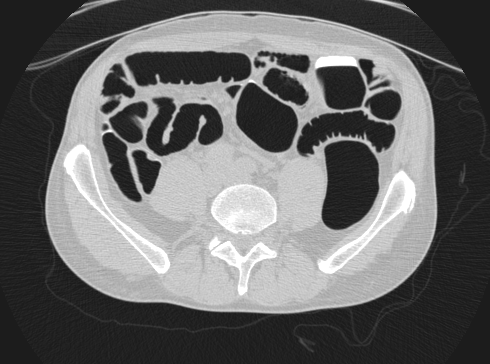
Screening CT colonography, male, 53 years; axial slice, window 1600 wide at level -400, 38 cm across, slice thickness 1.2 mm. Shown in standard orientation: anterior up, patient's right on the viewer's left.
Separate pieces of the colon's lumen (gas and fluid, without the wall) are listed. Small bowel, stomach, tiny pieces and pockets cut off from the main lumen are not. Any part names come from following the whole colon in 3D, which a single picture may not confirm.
Positions are pixels; a box gives two corners and an outline is an SVG path.
Patient prone (lying on the front): fluid settles along the front wall.
The slice lies about 2 cm below the top of the iliac crests. The open lumen of the colon shows in 5 places.
1. Colon, on the patient's right: outline M107 133H111L126 147L124 154L134 186L140 196L139 200L128 197L113 176L111 171L113 164L109 160L108 152L103 141V136Z; 1.4 cm wide; gas-filled, no fluid.
2. Colon, near the midline: x1=227 y1=86 x2=239 y2=96; 0.6 cm wide; filled with gas.
3. Colon, near the midline: x1=236 y1=83 x2=296 y2=151; 3.7 cm wide; filled with gas.
4. Colon, on the patient's left: x1=316 y1=56 x2=364 y2=108; 3.1 cm wide; about 20% fluid, tagged bright, near 940 HU, up to 10 mm deep, fluid at x1=316 y1=56 x2=356 y2=68.
5. Colon, on the patient's left: x1=322 y1=141 x2=378 y2=228; 3.9 cm wide; filled with gas.